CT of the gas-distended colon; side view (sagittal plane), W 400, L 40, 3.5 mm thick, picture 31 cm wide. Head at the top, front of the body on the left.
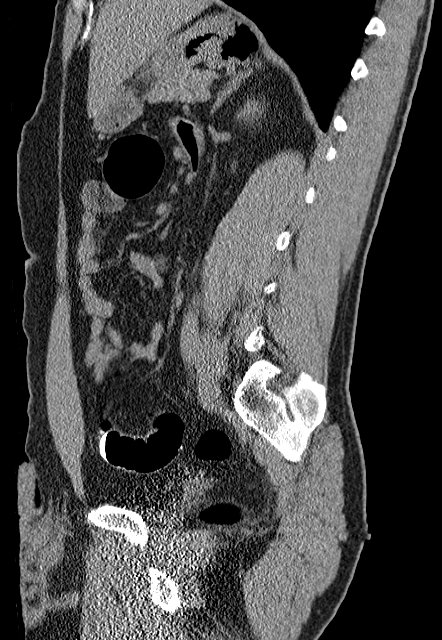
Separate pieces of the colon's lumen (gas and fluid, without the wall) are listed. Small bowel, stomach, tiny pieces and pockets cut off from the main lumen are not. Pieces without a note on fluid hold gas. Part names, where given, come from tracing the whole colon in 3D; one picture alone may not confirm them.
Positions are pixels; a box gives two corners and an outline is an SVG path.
Patient prone (lying on the front): fluid settles along the anterior wall.
The plane lies 3 cm left of the midline. The open lumen of the colon shows in 3 places.
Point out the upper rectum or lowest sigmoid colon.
x1=198 y1=432 x2=228 y2=458, 1.6 cm wide.
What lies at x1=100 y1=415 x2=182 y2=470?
Sigmoid colon, 1.9 cm wide, about 5% fluid, tagged (1300 HU), up to 6 mm deep, fluid at x1=100 y1=432 x2=108 y2=459.
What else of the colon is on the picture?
Transverse colon, x1=105 y1=136 x2=163 y2=196, 3.7 cm wide.